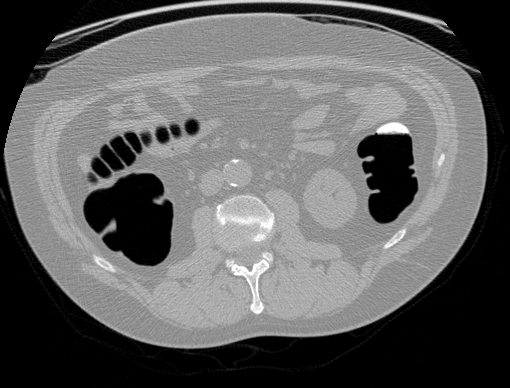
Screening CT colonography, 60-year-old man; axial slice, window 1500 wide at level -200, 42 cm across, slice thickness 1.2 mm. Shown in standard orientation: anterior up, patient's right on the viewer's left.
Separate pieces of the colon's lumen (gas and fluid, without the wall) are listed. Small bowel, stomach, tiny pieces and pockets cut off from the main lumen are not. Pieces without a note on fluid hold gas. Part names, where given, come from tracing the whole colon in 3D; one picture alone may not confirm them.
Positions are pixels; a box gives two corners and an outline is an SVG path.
Position: prone, as the fluid layers on the anterior side.
Level: about 6 cm above the top of the iliac crests. Colon lumen: 8 pieces.
1. Cecum near the ascending colon, on the patient's right: x1=84 y1=174 x2=172 y2=265; 4.4 cm wide.
2. Transverse colon, on the patient's right: x1=93 y1=159 x2=109 y2=176; 0.9 cm wide.
3. Transverse colon, on the patient's right: outline M105 145L119 160L122 165L121 168H112L101 156L102 148Z; 0.9 cm wide.
4. Transverse colon, on the patient's right: outline M118 137L121 138L134 155V159L128 165L111 144V142Z; 1.0 cm wide.
5. Transverse colon, on the patient's right: x1=125 y1=133 x2=140 y2=152; 0.8 cm wide.
6. Transverse colon, on the patient's right: x1=157 y1=128 x2=167 y2=141; 0.8 cm wide.
7. Transverse colon, on the patient's right: x1=186 y1=120 x2=197 y2=133; 0.8 cm wide.
8. Descending colon, on the patient's left: x1=358 y1=122 x2=416 y2=222; 3.3 cm wide; 10% of it is fluid, tagged (660 HU), up to 11 mm deep, fluid at x1=374 y1=122 x2=408 y2=135.